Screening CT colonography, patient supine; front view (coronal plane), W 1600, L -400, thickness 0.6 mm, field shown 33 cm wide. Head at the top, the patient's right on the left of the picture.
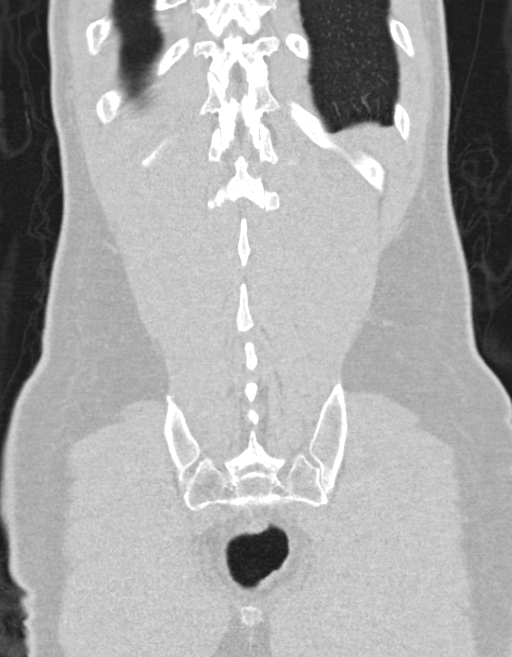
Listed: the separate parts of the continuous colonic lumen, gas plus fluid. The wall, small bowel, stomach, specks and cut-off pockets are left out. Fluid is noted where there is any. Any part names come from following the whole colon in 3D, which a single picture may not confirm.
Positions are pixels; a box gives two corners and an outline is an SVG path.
Colon lumen: one piece.
1. Rectum, near the midline: x1=228 y1=528 x2=287 y2=586; 2.8 cm wide.